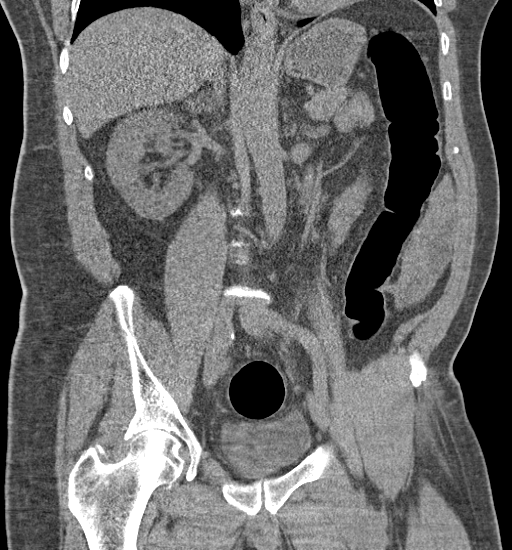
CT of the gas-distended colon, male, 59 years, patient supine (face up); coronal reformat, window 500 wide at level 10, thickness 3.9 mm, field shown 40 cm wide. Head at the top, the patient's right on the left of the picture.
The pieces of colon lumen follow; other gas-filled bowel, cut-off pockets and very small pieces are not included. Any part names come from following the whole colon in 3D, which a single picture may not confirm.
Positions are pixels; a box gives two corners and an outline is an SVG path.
Colon lumen: 2 pieces.
1. Upper rectum or lowest sigmoid colon, near the midline: x1=230 y1=363 x2=283 y2=417; 4.0 cm wide; gas-filled, no fluid.
2. Stretch from the junction of the sigmoid and descending colon to the left colic (splenic) flexure, on the patient's left: outline M385 34L402 37L423 67L436 112L437 128L431 135L436 145L433 154L439 164L428 193L399 243L389 272L380 284L369 287L380 294L383 312L373 331L361 336L354 329L364 322L346 312L350 274L380 216L385 212L401 215L388 207L385 199L393 160L389 128L394 121L386 115L377 67L370 52L373 40Z; 3.9 cm wide; no fluid.